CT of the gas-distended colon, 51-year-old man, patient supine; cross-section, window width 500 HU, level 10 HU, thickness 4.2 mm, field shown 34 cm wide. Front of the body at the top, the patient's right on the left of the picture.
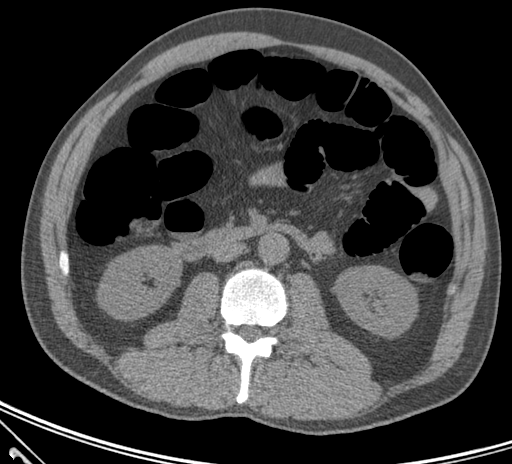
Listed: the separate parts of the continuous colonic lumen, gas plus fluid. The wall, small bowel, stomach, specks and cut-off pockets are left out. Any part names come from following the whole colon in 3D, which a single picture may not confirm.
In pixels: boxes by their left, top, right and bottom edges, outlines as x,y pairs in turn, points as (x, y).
Level: about 7 cm above the iliac crests. 2 separate pieces of colon lumen.
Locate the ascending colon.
On the patient's right, outline (120,149,131,150,154,170,158,194,155,196,151,191,146,200,158,204,159,213,157,217,150,217,129,211,118,224,125,232,118,231,105,242,91,241,81,233,77,219,82,203,100,213,85,193,87,181,95,164,103,158,123,175,131,175,133,171,113,155), 2.9 cm wide, filled with gas.
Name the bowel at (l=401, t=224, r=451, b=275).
Descending colon, 3.0 cm wide, gas only.